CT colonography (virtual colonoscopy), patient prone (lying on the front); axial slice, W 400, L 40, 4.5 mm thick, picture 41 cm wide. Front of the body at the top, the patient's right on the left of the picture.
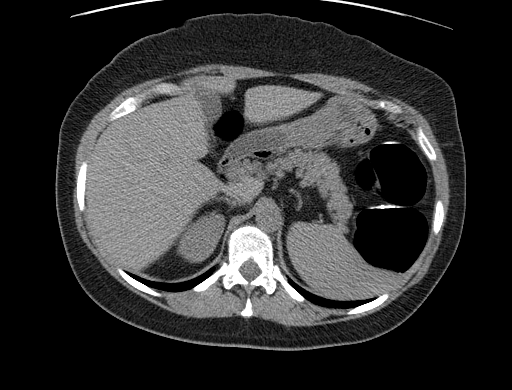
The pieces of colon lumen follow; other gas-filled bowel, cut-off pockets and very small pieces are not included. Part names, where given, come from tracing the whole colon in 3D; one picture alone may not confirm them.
Positions are pixels; a box gives two corners and an outline is an SVG path.
The slice lies about 16 cm above the iliac crests. Colon lumen: 5 pieces.
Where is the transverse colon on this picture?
Near the midline, x1=221 y1=116 x2=238 y2=135, 1.1 cm wide, no fluid; on the patient's left, x1=359 y1=162 x2=370 y2=182, 0.9 cm wide, gas only; on the patient's left, x1=371 y1=145 x2=425 y2=203, 3.4 cm wide, no fluid.
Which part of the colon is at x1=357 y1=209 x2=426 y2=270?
Descending colon near the splenic flexure, 4.1 cm wide, gas, with bright residue at its wall.
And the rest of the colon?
Descending colon, on the patient's left, outline M358 236L380 259L382 265L368 260L363 255L356 244V239Z, 0.8 cm wide, filled with gas.